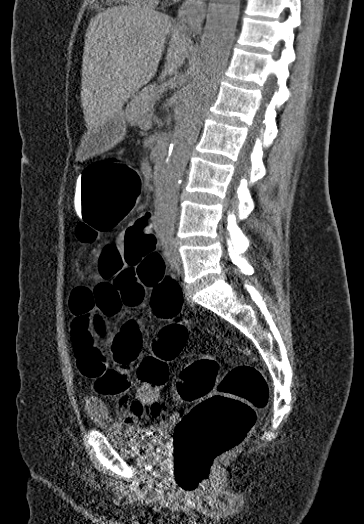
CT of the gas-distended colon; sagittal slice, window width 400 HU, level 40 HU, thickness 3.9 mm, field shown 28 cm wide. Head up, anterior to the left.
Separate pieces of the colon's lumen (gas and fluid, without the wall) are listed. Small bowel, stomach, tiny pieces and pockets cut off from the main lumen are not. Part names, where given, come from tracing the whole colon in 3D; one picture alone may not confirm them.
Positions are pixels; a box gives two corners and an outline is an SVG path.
Position: prone (lying on the front), as the fluid layers on the anterior side.
The plane lies in the midline. The open lumen of the colon shows in 4 places.
1. Transverse colon: x1=75 y1=163 x2=139 y2=229; 4.5 cm wide; about 5% fluid, contrast-tagged, about 660 HU, up to 6 mm deep, fluid at x1=75 y1=179 x2=82 y2=215.
2. Rectum: outline M214 397L245 405L252 410L254 420L239 441L211 458L206 475L193 487L186 488L176 477V429L194 408Z; 4.0 cm wide; gas-filled, no fluid.
3. Sigmoid colon: outline M201 360L213 361L217 366L212 378V384L206 392L190 399L184 398L177 388L178 385L185 390L187 388L182 373L189 366Z; 2.1 cm wide; gas only.
4. Upper rectum or lowest sigmoid colon: outline M245 366L255 370L265 384L267 392L266 399L261 405L256 404L240 394L218 389L234 369Z; 2.3 cm wide; filled with gas.